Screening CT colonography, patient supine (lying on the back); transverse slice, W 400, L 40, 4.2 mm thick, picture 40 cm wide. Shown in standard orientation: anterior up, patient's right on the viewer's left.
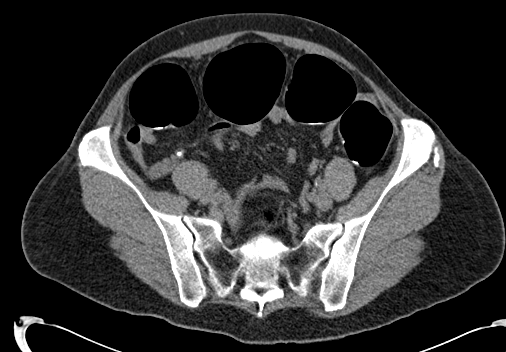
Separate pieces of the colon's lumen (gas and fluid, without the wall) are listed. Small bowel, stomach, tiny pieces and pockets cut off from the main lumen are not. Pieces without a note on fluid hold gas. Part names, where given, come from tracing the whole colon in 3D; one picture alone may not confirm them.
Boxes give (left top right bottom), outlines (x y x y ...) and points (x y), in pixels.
Level: about 6 cm below the iliac crests. 4 separate pieces of colon lumen.
1. Transverse colon, on the patient's right: (130 65 196 126); 3.8 cm wide; gas-filled; some tagged residue lies along the wall.
2. Cecum, near the midline: (204 44 284 123); 5.6 cm wide.
3. Transverse colon, on the patient's left: (286 56 354 121); 4.4 cm wide.
4. Sigmoid-descending junction, on the patient's left: (341 102 391 164); 3.4 cm wide.